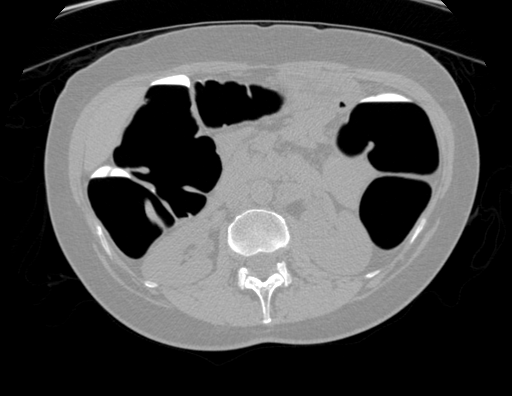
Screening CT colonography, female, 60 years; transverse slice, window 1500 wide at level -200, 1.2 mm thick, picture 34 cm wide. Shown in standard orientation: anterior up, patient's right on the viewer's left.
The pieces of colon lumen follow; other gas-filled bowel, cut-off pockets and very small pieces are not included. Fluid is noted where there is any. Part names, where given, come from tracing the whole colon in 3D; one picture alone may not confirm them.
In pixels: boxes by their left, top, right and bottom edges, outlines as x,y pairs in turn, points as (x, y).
Position: prone (lying on the front), as the fluid layers on the front side.
The slice lies about 9 cm above the top of the iliac crests. The open lumen of the colon shows in 5 places.
1. Ascending colon near the right colic (hepatic) flexure, on the patient's right: outline (104,166,126,172,131,181,153,194,173,219,172,224,167,225,151,200,144,198,144,213,161,232,139,257,127,255,116,244,91,204,88,195,91,176); 3.4 cm wide; 10% of it is fluid, tagged bright, near 930 HU, up to 9 mm deep, fluid at (l=91, t=166, r=128, b=179).
2. Transverse colon running into the right colic (hepatic) flexure, on the patient's right: outline (175,75,188,79,189,112,197,126,193,137,212,140,221,166,208,191,188,184,181,186,184,191,205,197,203,206,194,214,187,211,186,216,177,216,158,195,153,183,132,173,148,174,147,166,119,166,114,160,114,151,121,145,126,129,137,111,150,100,146,97,150,84); 4.4 cm wide; about 5% fluid, tagged (930 HU), up to 9 mm deep, fluid at (l=150, t=75, r=189, b=88).
3. Transverse colon, near the midline: (l=195, t=81, r=281, b=126); 2.6 cm wide.
4. Transverse colon, on the patient's left: (l=338, t=94, r=437, b=173); 4.0 cm wide; fluid fills about 5%, contrast-tagged, about 750 HU, up to 7 mm deep, fluid at (l=360, t=94, r=411, b=103).
5. Descending colon, on the patient's left: (l=360, t=177, r=430, b=248); 3.9 cm wide.